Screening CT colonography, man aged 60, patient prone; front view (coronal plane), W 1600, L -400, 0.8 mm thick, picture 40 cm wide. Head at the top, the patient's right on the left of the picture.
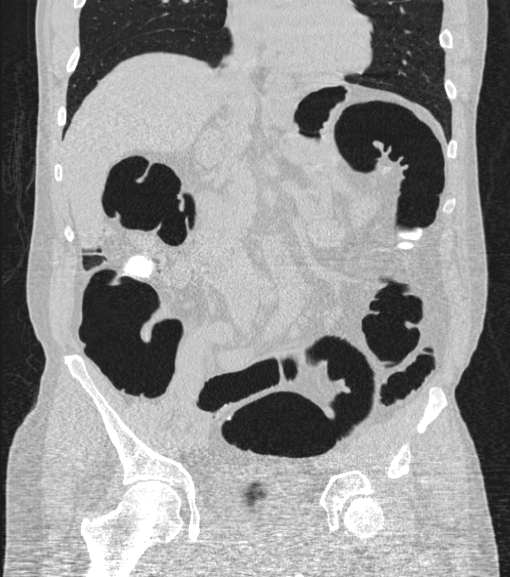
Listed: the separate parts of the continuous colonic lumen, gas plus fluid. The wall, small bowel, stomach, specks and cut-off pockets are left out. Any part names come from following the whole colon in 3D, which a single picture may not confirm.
Boxes give (left top right bottom), outlines (x y x y ...) and points (x y), in pixels.
Colon lumen: 8 pieces.
1. Cecum near the ascending colon, on the patient's right: outline (136 256 151 262 150 273 145 277 128 277 149 285 158 301 139 329 140 339 150 342 154 326 163 321 177 320 181 325 173 372 164 392 155 397 147 397 143 392 126 393 124 387 116 387 85 353 87 344 79 334 84 293 91 278 104 270 112 271 115 274 107 284 118 286 121 278 129 276 123 274 125 266); 4.7 cm wide; 5% of it is fluid, contrast-tagged, about 1020 HU, fluid at (123 256 151 277).
2. Transverse colon running into the hepatic flexure, on the patient's right: outline (136 156 146 160 147 165 135 182 143 182 152 165 164 165 180 182 175 195 179 200 178 210 185 209 184 195 192 200 193 224 190 228 187 214 185 237 176 245 159 236 161 220 150 230 127 228 117 210 110 216 104 209 102 200 111 169 122 160); 3.6 cm wide; no fluid.
3. Sigmoid colon, near the midline: outline (272 359 277 363 276 383 236 401 225 402 213 411 198 405 205 382 215 376 239 372 256 363); 2.3 cm wide; gas-filled, no fluid.
4. Sigmoid colon near the rectum, on the patient's left: outline (332 336 354 347 372 371 371 403 366 415 319 454 293 457 259 453 229 443 223 435 223 424 242 407 281 391 297 394 317 406 328 419 335 418 332 403 341 393 350 394 351 388 344 377 330 378 326 358 314 360 308 353 319 340); 5.0 cm wide; gas only.
5. Sigmoid colon, on the patient's left: (283 359 296 378); 0.9 cm wide; gas-filled, no fluid.
6. Splenic flexure running into the transverse colon, on the patient's left: outline (369 101 389 102 410 111 439 143 443 187 436 195 434 218 425 227 397 223 401 183 406 177 403 171 409 165 400 163 402 155 396 160 389 157 391 145 384 151 382 141 371 142 380 156 367 171 354 168 339 150 335 126 341 115 350 106); 3.2 cm wide; gas only.
7. Transverse colon, on the patient's left: (362 282 421 363); 3.2 cm wide; no fluid.
8. Sigmoid colon near the descending colon, on the patient's left: outline (420 355 432 357 433 368 423 377 420 384 416 388 411 388 403 398 395 398 387 405 383 403 381 400 382 385 387 384 388 378 391 375 397 372 405 372 407 367 414 363); 1.9 cm wide; gas-filled, no fluid.